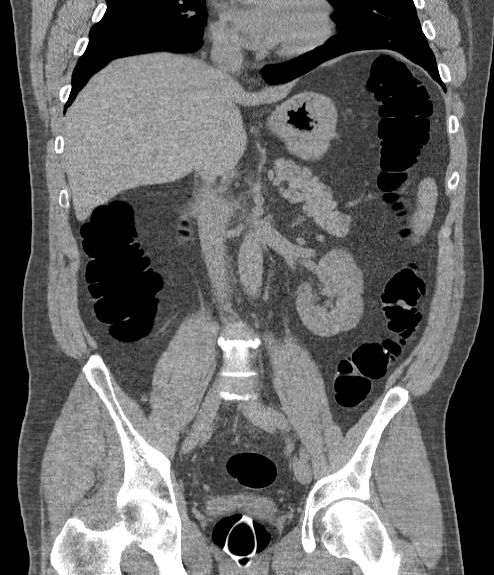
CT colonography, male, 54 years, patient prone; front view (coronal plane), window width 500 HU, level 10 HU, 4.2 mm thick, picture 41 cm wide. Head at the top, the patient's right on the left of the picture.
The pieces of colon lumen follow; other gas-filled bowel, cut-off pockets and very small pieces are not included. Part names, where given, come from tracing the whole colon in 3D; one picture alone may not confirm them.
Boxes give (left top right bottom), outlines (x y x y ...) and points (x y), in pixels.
The open lumen of the colon shows in 12 places.
1. Ascending colon near the right colic (hepatic) flexure, on the patient's right: outline (102 206 131 225 127 245 136 244 136 250 141 252 139 257 146 263 140 272 150 271 158 281 147 331 138 337 116 335 115 325 130 321 134 315 110 322 101 320 96 305 107 296 95 297 89 288 103 281 88 280 89 264 99 257 86 251 84 241 95 238 82 235 82 228 97 223 92 219); 3.8 cm wide; gas-filled, no fluid.
2. Right colic (hepatic) flexure, on the patient's right: (113 203 130 218); 0.8 cm wide; gas only.
3. Rectum, near the midline: (213 516 266 559); 3.3 cm wide; 25% of it is fluid, tagged bright, near 460 HU, fluid at (221 518 257 558).
4. Upper rectum or lowest sigmoid colon, near the midline: (228 454 275 487); 2.6 cm wide; filled with gas.
5. Sigmoid-descending junction, on the patient's left: (336 377 369 405); 2.0 cm wide; gas-filled, no fluid.
6. Sigmoid-descending junction, on the patient's left: (339 361 351 370); 0.8 cm wide; no fluid.
7. Sigmoid-descending junction, on the patient's left: (353 345 386 377); 2.0 cm wide; gas-filled, no fluid.
8. Descending colon running into the splenic flexure, on the patient's left: outline (382 58 391 60 388 67 401 63 416 82 413 88 422 87 427 96 423 101 430 103 429 114 412 115 415 119 423 117 428 121 427 138 418 144 420 147 414 148 417 154 404 168 390 169 381 165 385 146 381 143 385 139 379 135 379 124 383 119 397 117 379 113 379 109 387 105 384 102 396 96 390 93 379 99 376 94 385 84 377 80 373 90 369 84 372 65); 3.0 cm wide; gas-filled, no fluid.
9. Descending colon, on the patient's left: (378 173 404 190); 1.3 cm wide; gas-filled, no fluid.
10. Descending colon, on the patient's left: outline (405 270 409 270 421 282 422 290 419 284 414 286 414 290 419 295 417 298 413 297 411 299 414 303 412 304 405 298 396 298 394 300 384 301 382 295 389 295 389 293 386 291 386 286 390 280 394 278 394 276 397 275 401 280 407 280 409 278 404 274 403 272); 1.6 cm wide; gas-filled, no fluid.
11. Descending colon, on the patient's left: outline (387 307 399 308 403 311 408 312 410 312 413 309 414 311 412 314 414 316 417 315 418 319 412 326 402 326 398 330 395 330 389 326 390 323 394 322 394 320 386 313 390 310 389 308 385 308); 1.3 cm wide; gas-filled, no fluid.
12. Descending colon near the sigmoid colon, on the patient's left: (385 343 398 351); 0.6 cm wide; gas-filled, no fluid.